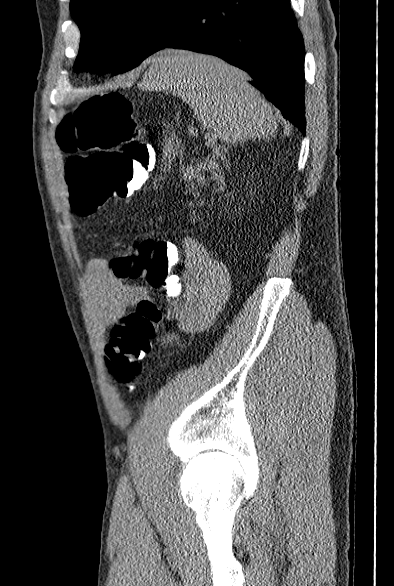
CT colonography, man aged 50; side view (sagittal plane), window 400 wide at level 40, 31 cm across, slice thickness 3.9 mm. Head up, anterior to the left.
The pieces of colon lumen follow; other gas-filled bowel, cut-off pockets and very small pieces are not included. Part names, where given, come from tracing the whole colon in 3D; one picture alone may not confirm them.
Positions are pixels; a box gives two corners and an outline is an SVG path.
The fluid lies against the posterior wall of the bowel, so the patient is supine (lying on the back).
The plane lies 10 cm left of the midline. Colon lumen: 8 pieces.
1. Loop of colon: x1=57 y1=117 x2=74 y2=150; 1.2 cm wide; filled with gas.
2. Loop of colon: outline M130 144L149 145L152 150L154 160L146 179L129 195L121 196L113 188L102 202L92 206L93 211L79 213L72 204L67 162L79 158L90 175L92 171L87 159L102 164L103 160L93 156L103 153L121 156L127 152L126 147Z; 2.9 cm wide; about 15% fluid, contrast-tagged, about 1020 HU, fluid at outline M145 145H149L153 153L154 160L152 167L147 172V177L139 188L134 189L131 194L126 195L127 191L125 182L129 181L132 177V161H135L143 168L147 167V165L145 164L148 161V155Z.
3. Loop of colon: x1=75 y1=94 x2=130 y2=149; 2.8 cm wide; filled with gas.
4. Loop of colon: outline M107 346H109L116 355H121L124 359L120 362L122 366L134 364L137 368L135 371L129 376H124L123 378L119 374H117L113 370L115 362L112 359V357L107 353Z; 0.9 cm wide; gas only.
5. Loop of colon: outline M132 315L148 322L153 329L146 339L149 348L145 349L141 346L137 349L138 353L134 351H122L118 343L111 342L112 338L118 340L123 338L119 334H113V331L116 327L125 329L128 324L127 319Z; 1.9 cm wide; no fluid.
6. Loop of colon: x1=114 y1=258 x2=129 y2=276; 1.1 cm wide; gas only.
7. Loop of colon: outline M146 241L152 242L145 256L149 261L155 259L158 253V247L161 243L165 244L168 242L174 246L177 259L170 268L171 275L175 276L177 281L166 282V278L163 277L157 284L153 285L148 280L149 269L144 263L139 268L137 276L132 277L133 270L136 266V259L141 254V246Z; 1.6 cm wide; 30% of it is fluid, tagged (1050 HU), up to 11 mm deep, fluid at x1=164 y1=242 x2=177 y2=282.
8. Loop of colon: outline M142 301L144 303L146 301L152 304L155 309L160 313V316L157 320H154L142 314L138 310V306Z; 1.0 cm wide; gas only.